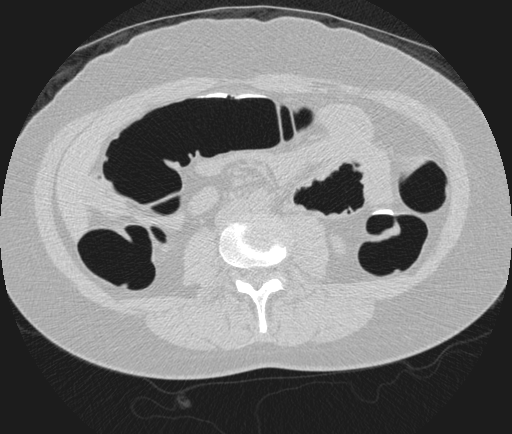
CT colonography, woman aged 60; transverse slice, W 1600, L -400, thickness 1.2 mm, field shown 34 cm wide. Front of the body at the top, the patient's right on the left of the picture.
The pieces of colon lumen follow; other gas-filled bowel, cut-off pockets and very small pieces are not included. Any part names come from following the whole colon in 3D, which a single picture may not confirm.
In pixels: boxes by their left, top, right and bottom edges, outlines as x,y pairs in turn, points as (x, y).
Patient prone (lying on the front): fluid settles along the front wall.
Level: about 3 cm above the iliac crests. Colon lumen: 8 pieces.
1. Ascending colon near the right colic (hepatic) flexure, on the patient's right: (l=78, t=226, r=154, b=289); 3.0 cm wide; no fluid.
2. Transverse colon near the right colic (hepatic) flexure, on the patient's right: outline (212,93,260,94,270,100,276,114,278,142,269,147,230,149,211,156,196,149,194,155,187,153,189,161,185,165,163,158,163,163,178,174,180,188,152,201,141,203,117,190,103,169,111,142,156,109); 4.0 cm wide; under 5% fluid, tagged (590 HU), up to 5 mm deep, fluid at (l=200, t=93, r=263, b=100).
3. Transverse colon running into the right colic (hepatic) flexure, on the patient's right: (l=152, t=198, r=178, b=213); 0.8 cm wide; gas-filled, no fluid.
4. Transverse colon, near the midline: (l=281, t=107, r=292, b=139); 0.6 cm wide; gas only.
5. Transverse colon, on the patient's left: (l=294, t=109, r=311, b=128); 0.9 cm wide; no fluid.
6. Descending colon, on the patient's left: outline (406,215,420,219,426,228,426,235,416,258,406,268,395,268,385,274,376,274,365,269,359,259,359,251,363,244,379,243,398,236,401,227,397,217); 2.2 cm wide; filled with gas.
7. Descending colon, on the patient's left: (l=367, t=215, r=393, b=233); 1.2 cm wide; gas-filled; some tagged residue lies along the wall.
8. Transverse colon, on the patient's left: (l=400, t=162, r=445, b=212); 2.7 cm wide; gas only.